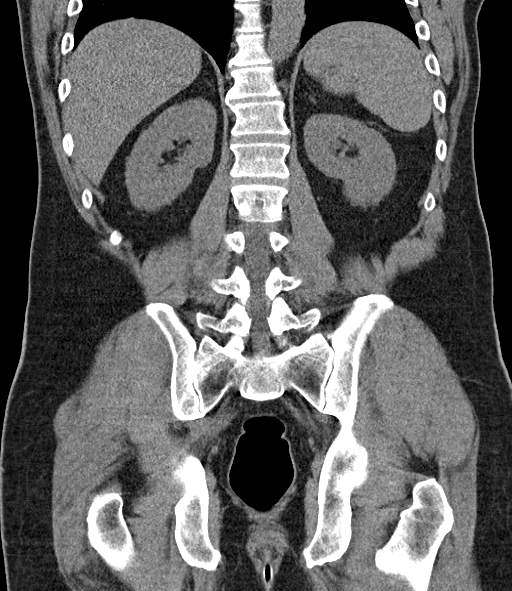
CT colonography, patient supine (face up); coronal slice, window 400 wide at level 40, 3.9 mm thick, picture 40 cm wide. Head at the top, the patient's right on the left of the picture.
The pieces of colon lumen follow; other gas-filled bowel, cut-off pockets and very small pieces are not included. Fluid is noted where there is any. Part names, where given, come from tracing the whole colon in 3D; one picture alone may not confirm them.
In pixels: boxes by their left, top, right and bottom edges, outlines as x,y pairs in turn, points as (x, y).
Colon lumen: one piece.
1. Rectum, near the midline: (l=231, t=419, r=292, b=507); 4.6 cm wide.